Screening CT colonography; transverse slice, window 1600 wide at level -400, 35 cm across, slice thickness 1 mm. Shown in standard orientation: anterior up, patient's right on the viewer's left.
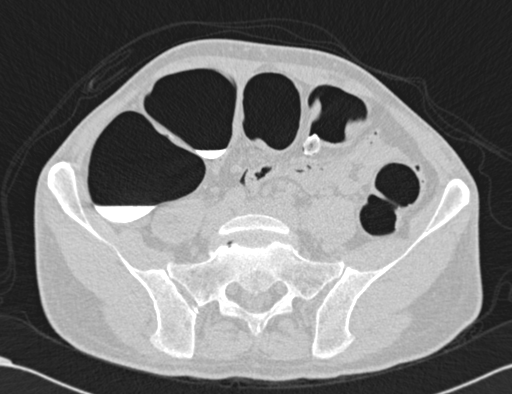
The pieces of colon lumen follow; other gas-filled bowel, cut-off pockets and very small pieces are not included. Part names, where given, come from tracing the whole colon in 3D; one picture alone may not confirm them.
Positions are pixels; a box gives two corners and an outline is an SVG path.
Position: supine, as the fluid layers on the posterior side.
Level: about 5 cm below the top of the iliac crests. The open lumen of the colon shows in 6 places.
| Part | Side | Place | Width | Content |
| --- | --- | --- | --- | --- |
| cecum | on the patient's right | x1=88 y1=111 x2=204 y2=222 | 5.8 cm | about 10% fluid, tagged bright, near 1000 HU, up to 13 mm deep, fluid at x1=95 y1=204 x2=154 y2=222 |
| upper cecum or lowest ascending colon | on the patient's right | x1=144 y1=69 x2=235 y2=157 | 4.9 cm | 5% of it is fluid, tagged (1300 HU), up to 7 mm deep, fluid at x1=197 y1=148 x2=225 y2=157 |
| sigmoid colon | near the midline | x1=243 y1=73 x2=299 y2=148 | 3.8 cm | gas-filled, no fluid |
| sigmoid colon | on the patient's left | outline M320 86L338 88L359 99L365 107L364 117L349 118L346 121L343 139L340 141L326 140L315 132L310 134L312 124L319 119L322 113V104L319 97L316 96L310 105L309 97Z | 2.2 cm | gas, with bright residue at its wall |
| junction of the sigmoid and descending colon | on the patient's left | x1=360 y1=195 x2=395 y2=234 | 2.2 cm | filled with gas |
| junction of the sigmoid and descending colon | on the patient's left | x1=376 y1=163 x2=418 y2=205 | 2.5 cm | gas only |